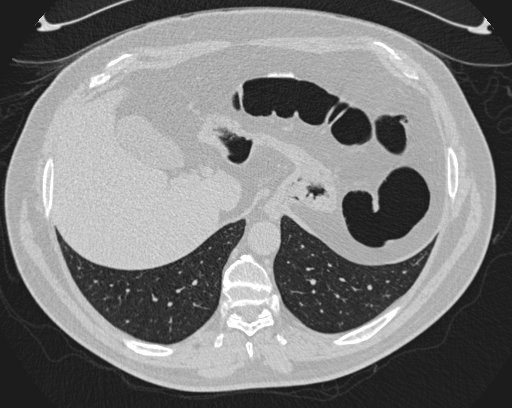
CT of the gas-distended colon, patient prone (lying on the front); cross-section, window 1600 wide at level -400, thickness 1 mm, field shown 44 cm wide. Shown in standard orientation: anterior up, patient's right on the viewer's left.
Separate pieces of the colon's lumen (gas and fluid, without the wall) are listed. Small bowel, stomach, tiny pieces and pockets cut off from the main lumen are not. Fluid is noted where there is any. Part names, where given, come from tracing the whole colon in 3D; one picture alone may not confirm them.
In pixels: boxes by their left, top, right and bottom edges, outlines as x,y pairs in turn, points as (x, y).
Height: about 21 cm above the iliac crests. The open lumen of the colon shows in 5 places.
| Part | Side | Place | Width | Content |
| --- | --- | --- | --- | --- |
| colon | on the patient's left | (l=243, t=74, r=338, b=124) | 3.2 cm | under 5% fluid, contrast-tagged, about 280 HU, up to 4 mm deep, fluid at (l=275, t=74, r=293, b=78) |
| colon | on the patient's left | (l=329, t=103, r=347, b=121) | 0.6 cm | gas |
| colon | on the patient's left | (l=331, t=108, r=370, b=144) | 2.7 cm | gas |
| colon | on the patient's left | outline (400,168,412,169,423,179,429,195,425,212,405,234,386,239,380,246,357,240,343,213,345,196,349,192,366,192,371,198,372,212,376,213,380,208,379,188,393,171) | 4.3 cm | gas |
| colon | on the patient's left | (l=376, t=116, r=405, b=152) | 2.3 cm | gas |